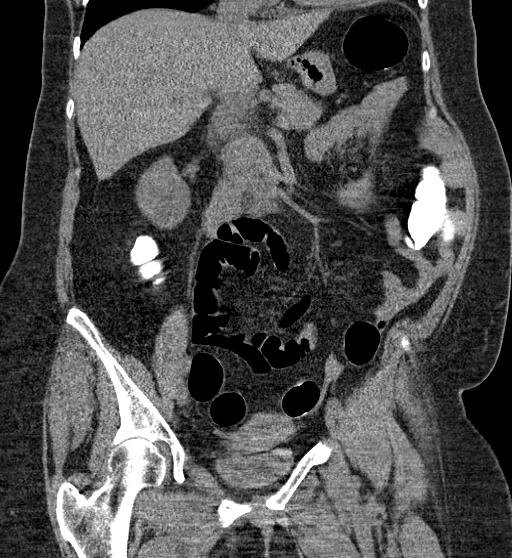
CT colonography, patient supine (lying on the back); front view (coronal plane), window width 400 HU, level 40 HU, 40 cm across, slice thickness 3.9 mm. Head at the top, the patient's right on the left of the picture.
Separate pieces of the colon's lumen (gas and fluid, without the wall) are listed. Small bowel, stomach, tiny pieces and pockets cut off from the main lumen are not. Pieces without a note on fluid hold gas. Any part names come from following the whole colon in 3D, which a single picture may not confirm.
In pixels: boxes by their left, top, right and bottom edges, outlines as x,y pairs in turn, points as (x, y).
8 separate pieces of colon lumen.
1. Ascending colon, on the patient's right: (l=128, t=234, r=155, b=263); 1.9 cm wide; fluid-filled, almost no gas, contrast-tagged, about 1070 HU.
2. Ascending colon, on the patient's right: (l=144, t=263, r=156, b=275); 0.9 cm wide; fluid-filled, almost no gas, tagged (590 HU).
3. Sigmoid colon, on the patient's right: (l=189, t=354, r=221, b=399); 2.4 cm wide.
4. Sigmoid colon, near the midline: (l=211, t=394, r=243, b=424); 2.3 cm wide.
5. Sigmoid colon, on the patient's left: (l=283, t=383, r=318, b=415); 2.0 cm wide.
6. Splenic flexure, on the patient's left: (l=345, t=17, r=406, b=69); 4.0 cm wide.
7. Sigmoid-descending junction, on the patient's left: (l=346, t=325, r=378, b=361); 2.3 cm wide.
8. Transverse colon, on the patient's left: outline (428,168,435,170,435,177,442,184,444,212,441,222,427,241,422,246,417,247,411,239,408,224,410,223,413,227,415,225,410,219,410,215,413,205,420,200,417,196,417,188,430,177,426,175); 2.4 cm wide; filled with fluid, tagged (1870 HU).